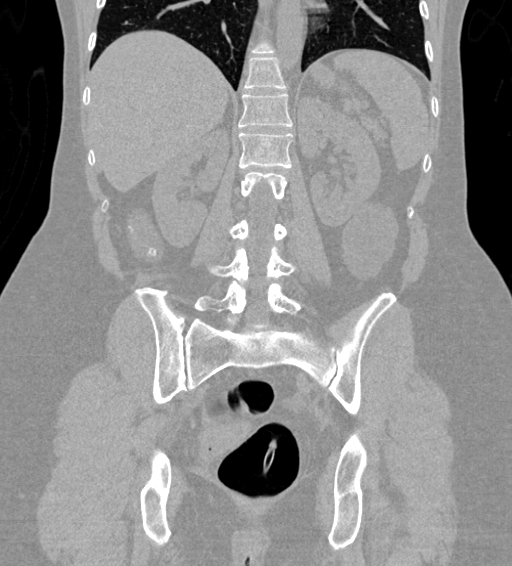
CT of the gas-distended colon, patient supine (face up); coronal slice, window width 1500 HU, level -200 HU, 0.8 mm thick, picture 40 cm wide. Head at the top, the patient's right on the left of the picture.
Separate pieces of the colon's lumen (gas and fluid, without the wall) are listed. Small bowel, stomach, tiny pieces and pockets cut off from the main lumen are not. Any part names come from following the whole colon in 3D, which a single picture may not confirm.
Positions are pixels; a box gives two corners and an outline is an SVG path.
4 separate pieces of colon lumen.
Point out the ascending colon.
On the patient's right, x1=125 y1=215 x2=165 y2=259, 2.4 cm wide, fluid-filled, almost no gas, not tagged, about 30 HU.
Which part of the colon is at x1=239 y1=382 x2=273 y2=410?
Sigmoid colon, 2.1 cm wide, no fluid.
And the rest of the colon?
Rectum near the sigmoid colon, near the midline, x1=218 y1=424 x2=298 y2=495 (without the non-lumen island at outline M272 437L278 438L277 448L275 451L272 465L265 477L261 474L262 461L268 442Z), 3.1 cm wide, no fluid.
Descending colon, on the patient's left, x1=345 y1=205 x2=397 y2=276, 2.7 cm wide, filled with fluid, not tagged, about 20 HU.